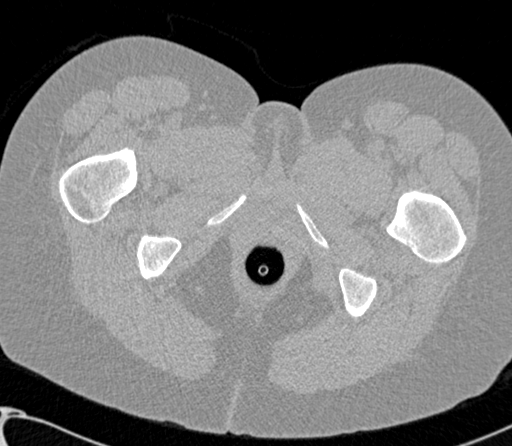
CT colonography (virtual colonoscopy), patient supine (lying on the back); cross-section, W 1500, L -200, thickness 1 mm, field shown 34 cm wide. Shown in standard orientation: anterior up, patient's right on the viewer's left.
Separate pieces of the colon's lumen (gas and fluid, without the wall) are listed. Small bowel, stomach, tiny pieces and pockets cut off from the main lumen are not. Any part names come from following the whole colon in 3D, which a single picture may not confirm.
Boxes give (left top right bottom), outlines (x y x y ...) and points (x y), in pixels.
Level: about 17 cm below the top of the iliac crests. One piece of colon lumen.
Rectum, near the midline, at (246 247 283 284): 2.3 cm wide, gas-filled, no fluid.